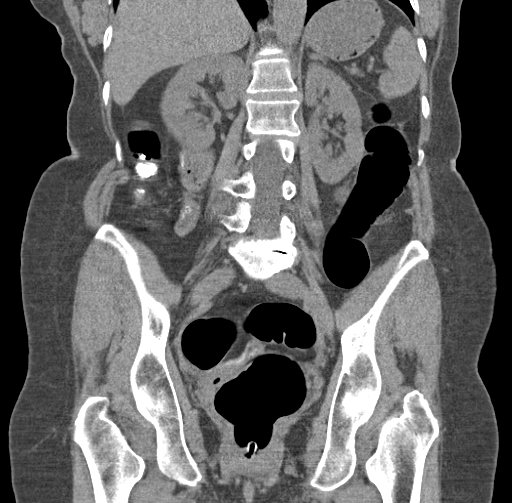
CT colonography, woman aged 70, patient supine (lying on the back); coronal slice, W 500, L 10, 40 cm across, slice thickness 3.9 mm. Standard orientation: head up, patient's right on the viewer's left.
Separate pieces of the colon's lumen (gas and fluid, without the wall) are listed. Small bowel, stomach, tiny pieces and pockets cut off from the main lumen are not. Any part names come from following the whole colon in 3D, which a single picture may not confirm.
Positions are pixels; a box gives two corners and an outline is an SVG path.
The open lumen of the colon shows in 6 places.
1. Colon, on the patient's right: x1=133 y1=135 x2=155 y2=149; 1.0 cm wide; no fluid.
2. Colon, on the patient's right: x1=137 y1=164 x2=155 y2=175; 0.9 cm wide; fluid-filled, almost no gas, contrast-tagged, about 990 HU.
3. Colon, on the patient's right: x1=183 y1=321 x2=232 y2=368; 3.3 cm wide; gas only.
4. Rectum, across the midline: outline M266 357H278L294 364L301 374L304 393L294 410L273 420L263 446L253 437L241 445L236 438V424L217 410L216 396L224 385Z; 4.7 cm wide; no fluid.
5. Colon, near the midline: x1=249 y1=304 x2=314 y2=346; 2.6 cm wide; no fluid.
6. Colon, on the patient's left: outline M377 127L392 129L399 135L408 157L404 163L408 174L404 183H398L397 195L373 214L371 221L365 222L359 235H343L360 243L367 257L364 275L353 285L343 286L326 272L325 248L350 202L363 160L379 156V150L366 147L368 134Z; 3.4 cm wide; no fluid.